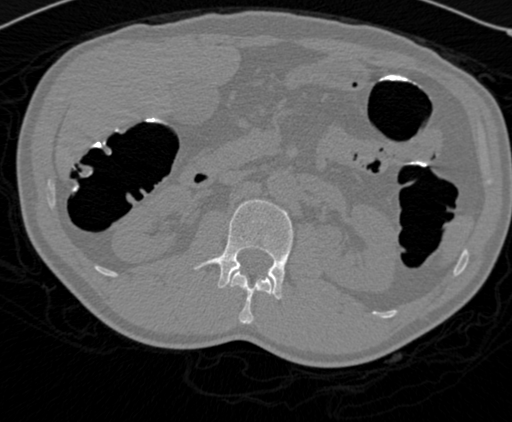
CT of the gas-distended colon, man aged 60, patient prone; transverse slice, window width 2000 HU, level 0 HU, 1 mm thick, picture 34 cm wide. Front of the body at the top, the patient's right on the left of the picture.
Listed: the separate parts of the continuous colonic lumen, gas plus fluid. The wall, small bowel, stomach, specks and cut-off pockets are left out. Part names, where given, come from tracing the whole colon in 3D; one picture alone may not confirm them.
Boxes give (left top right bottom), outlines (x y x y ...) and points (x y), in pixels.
Height: about 8 cm above the iliac crests. 3 separate pieces of colon lumen.
1. Hepatic flexure, on the patient's right: outline (143 122 164 126 176 136 178 147 169 172 148 192 140 187 140 199 126 191 124 197 130 208 104 229 81 228 68 211 68 199 80 188 78 179 71 177 72 172 76 171 80 179 91 176 94 167 82 163 83 157 91 149 100 149 110 156 109 137 115 133 122 135); 3.8 cm wide; gas, with bright residue at its wall.
2. Transverse colon, on the patient's left: (368 75 431 140); 3.6 cm wide; fluid fills about 5%, tagged (1010 HU), up to 6 mm deep, fluid at (380 75 409 83).
3. Descending colon, on the patient's left: (398 161 457 266); 2.9 cm wide; a little fluid, contrast-tagged, about 660 HU, up to 5 mm deep, fluid at (406 161 428 167).
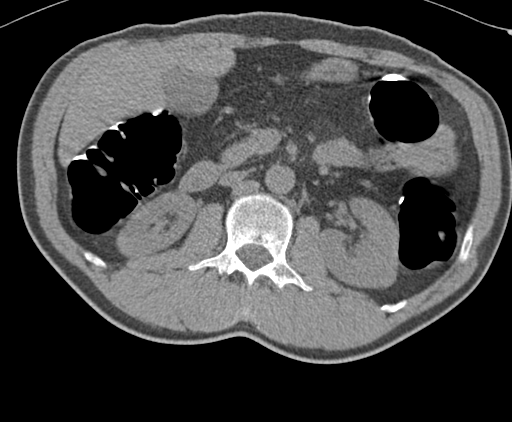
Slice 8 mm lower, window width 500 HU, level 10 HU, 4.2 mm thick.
5 separate pieces of colon lumen.
1. Hepatic flexure, on the patient's right: outline (145 115 167 121 179 138 170 166 173 173 161 183 156 175 152 176 148 184 152 190 145 194 135 182 126 182 117 175 121 190 136 202 124 215 121 210 115 221 102 222 75 198 69 177 72 159 84 156 98 177 111 178 110 171 87 152 95 150 113 165 115 156 99 142 108 131 117 132 125 142 128 136 120 125); 3.3 cm wide; a little fluid, contrast-tagged, about 650 HU, up to 4 mm deep, fluid at (72 156 85 161).
2. Ascending colon near the hepatic flexure, on the patient's right: (76 215 100 231); 0.4 cm wide; gas-filled, no fluid.
3. Transverse colon, on the patient's left: (370 75 436 140); 3.4 cm wide; 5% of it is fluid, tagged bright, near 1260 HU, up to 5 mm deep, fluid at (383 75 403 82).
4. Descending colon, on the patient's left: (399 190 453 267); 2.5 cm wide; gas-filled, no fluid.
5. Descending colon, on the patient's left: (406 179 426 193); 0.7 cm wide; filled with gas.
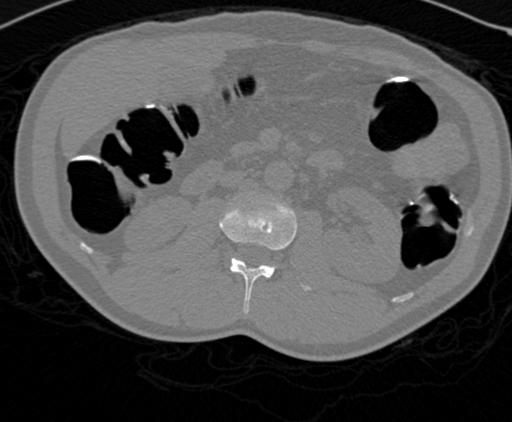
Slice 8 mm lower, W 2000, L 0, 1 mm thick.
The open lumen of the colon shows in 7 places.
1. Ascending colon near the hepatic flexure, on the patient's right: (68 156 129 232); 3.2 cm wide; fluid fills about 5%, tagged bright, near 900 HU, up to 5 mm deep, fluid at (71 156 99 163).
2. Transverse colon running into the hepatic flexure, on the patient's right: outline (139 109 158 110 182 144 178 155 167 149 161 153 166 161 163 166 171 174 164 182 151 182 150 174 142 172 137 177 144 185 139 186 119 164 112 165 101 156 104 140 110 134 128 155 132 155 132 148 117 125 120 120 128 122 129 114); 3.0 cm wide; gas, with bright residue at its wall.
3. Transverse colon near the hepatic flexure, on the patient's right: outline (182 105 187 106 192 110 198 123 196 133 191 135 187 131 186 137 177 123 174 114 175 113 178 116 180 114 178 106); 1.3 cm wide; gas-filled, no fluid.
4. Transverse colon, near the midline: (239 78 253 93); 0.8 cm wide; gas-filled, no fluid.
5. Transverse colon, on the patient's left: (369 77 436 150); 3.3 cm wide; a little fluid, contrast-tagged, about 1120 HU, up to 5 mm deep, fluid at (388 77 408 83).
6. Descending colon, on the patient's left: outline (413 205 417 206 414 212 418 215 415 227 430 227 439 224 444 232 455 235 455 239 452 247 444 256 426 264 418 262 413 267 408 267 403 262 401 253 404 233 402 220 409 213 408 211 403 212 405 208); 2.4 cm wide; gas-filled, no fluid.
7. Descending colon, on the patient's left: outline (437 186 442 187 446 190 448 199 458 208 460 212 459 216 456 217 457 226 455 228 437 215 438 208 425 190 429 187); 1.3 cm wide; gas-filled; some tagged residue lies along the wall.